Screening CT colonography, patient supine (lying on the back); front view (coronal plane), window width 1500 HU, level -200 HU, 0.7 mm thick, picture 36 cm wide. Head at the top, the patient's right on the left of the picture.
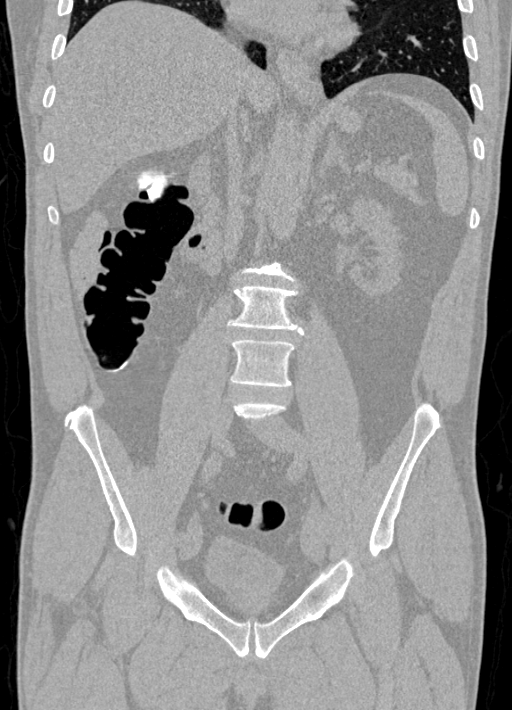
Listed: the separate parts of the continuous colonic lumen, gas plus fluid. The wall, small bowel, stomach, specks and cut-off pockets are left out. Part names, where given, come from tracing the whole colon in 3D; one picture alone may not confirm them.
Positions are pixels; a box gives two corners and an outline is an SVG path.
Colon lumen: 3 pieces.
Loop of colon, on the patient's right, at outline M170 185L186 189L187 196L176 200L191 210L192 221L163 262L162 277L150 280L154 284L152 293L135 287V293L144 297H125L127 302H146L148 312L143 319L130 317L143 330L123 361L125 365L107 369L100 364L87 336V327L95 314L87 313L85 295L92 287L107 289L97 282L100 273L106 275L110 271L101 257L106 249L123 255L115 245L117 234L125 230L135 238V232L146 231L128 227L124 217L127 206L134 201L153 204Z: 3.3 cm wide, gas-filled; some tagged residue lies along the wall. Loop of colon, near the midline, at x1=229 y1=503 x2=252 y2=526: 1.3 cm wide, no fluid. Loop of colon, near the midline, at x1=262 y1=501 x2=284 y2=529: 1.5 cm wide, filled with gas.